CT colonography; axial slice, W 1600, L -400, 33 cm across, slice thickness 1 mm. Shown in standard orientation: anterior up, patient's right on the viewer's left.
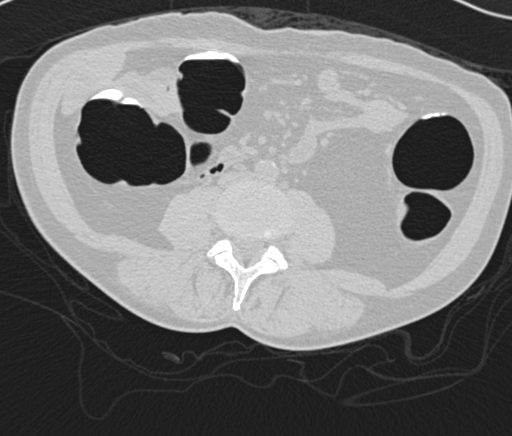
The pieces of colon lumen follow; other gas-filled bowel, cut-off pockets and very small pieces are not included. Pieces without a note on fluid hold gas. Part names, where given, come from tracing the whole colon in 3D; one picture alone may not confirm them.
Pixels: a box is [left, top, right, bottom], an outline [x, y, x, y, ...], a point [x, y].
Position: prone (face down), as the fluid layers on the front side.
Height: about 3 cm above the iliac crests. The open lumen of the colon shows in 5 places.
| Part | Side | Place | Width | Content |
| --- | --- | --- | --- | --- |
| stretch from the right colic (hepatic) flexure to the cecum-ascending junction | on the patient's right | [77, 90, 185, 185] | 4.8 cm | about 5% fluid, tagged bright, near 920 HU, fluid at [90, 90, 141, 107] |
| transverse colon running into the right colic (hepatic) flexure | near the midline | [178, 51, 244, 133] | 3.7 cm | fluid fills about 10%, contrast-tagged, about 880 HU, fluid at [185, 51, 237, 64] |
| right colic (hepatic) flexure | on the patient's right | [191, 143, 209, 163] | 1.1 cm | gas |
| transverse colon | on the patient's left | [393, 116, 472, 189] | 4.5 cm | gas-filled; some tagged residue lies along the wall |
| descending colon | on the patient's left | [401, 193, 450, 239] | 2.5 cm | gas |